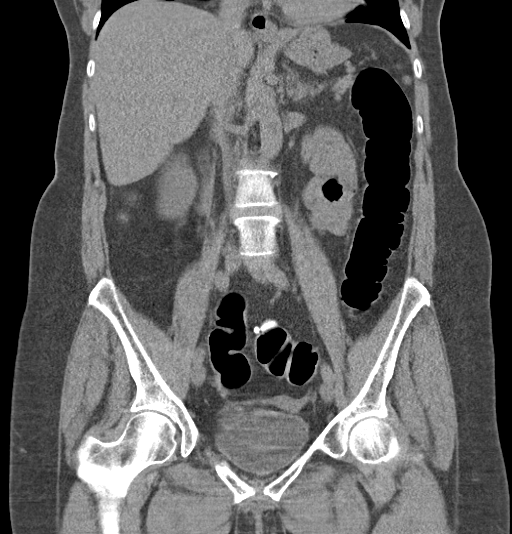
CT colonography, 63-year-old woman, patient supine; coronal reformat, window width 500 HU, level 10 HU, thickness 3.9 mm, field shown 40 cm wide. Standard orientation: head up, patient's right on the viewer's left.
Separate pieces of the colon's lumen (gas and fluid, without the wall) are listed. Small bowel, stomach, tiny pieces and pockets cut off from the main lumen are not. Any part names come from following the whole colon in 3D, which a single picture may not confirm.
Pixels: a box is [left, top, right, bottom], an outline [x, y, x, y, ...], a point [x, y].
The open lumen of the colon shows in 5 places.
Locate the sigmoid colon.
Near the midline, outline [232, 295, 238, 296, 242, 301, 240, 331, 243, 341, 239, 347, 229, 347, 225, 354, 227, 357, 242, 356, 248, 367, 246, 379, 238, 384, 223, 382, 222, 372, 216, 368, 212, 359, 210, 343, 210, 337, 216, 330, 226, 335, 232, 335, 238, 331, 234, 326, 218, 323, 223, 319, 218, 313, 219, 310, 226, 299], 2.1 cm wide, gas only; near the midline, outline [278, 330, 282, 330, 284, 332, 284, 338, 275, 352, 267, 361, 260, 361, 258, 358, 258, 339, 260, 337], 1.5 cm wide, gas only; near the midline, [271, 346, 289, 373], 0.8 cm wide, no fluid; on the patient's left, [291, 343, 316, 383], 1.7 cm wide, filled with gas.
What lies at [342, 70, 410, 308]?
Stretch from the junction of the sigmoid and descending colon to the left colic (splenic) flexure, 3.7 cm wide, no fluid.